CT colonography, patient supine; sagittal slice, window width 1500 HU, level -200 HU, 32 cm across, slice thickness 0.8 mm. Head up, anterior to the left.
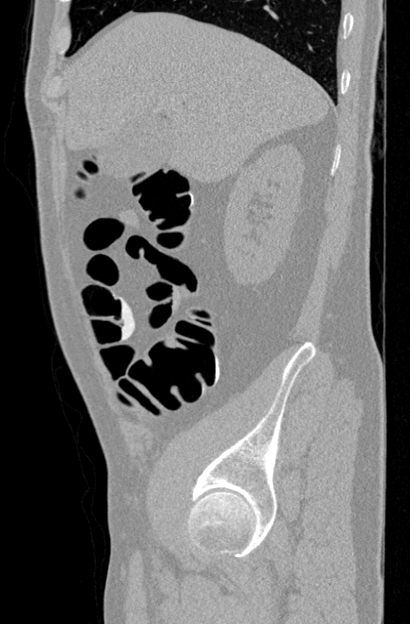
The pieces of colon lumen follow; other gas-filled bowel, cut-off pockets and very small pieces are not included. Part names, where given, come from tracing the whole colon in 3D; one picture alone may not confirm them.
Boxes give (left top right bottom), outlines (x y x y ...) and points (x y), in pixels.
The plane lies 8 cm right of the midline. 5 separate pieces of colon lumen.
Hepatic flexure at (84 162 96 171): 0.7 cm wide, gas only. Cecum near the ascending colon at outline (122 379 125 379 132 384 158 410 158 413 155 414 143 406 138 400 124 390 119 384 120 380): 0.7 cm wide, gas only. Ascending colon near the cecum at outline (180 321 205 329 212 335 209 348 218 358 219 373 217 381 208 384 202 374 196 372 193 375 200 384 200 393 190 402 182 397 179 387 172 384 169 392 179 406 170 409 128 373 140 360 151 367 153 362 149 351 159 342 167 348 184 350 189 348 178 339 203 343 177 332): 2.8 cm wide, a little fluid, tagged bright, near 550 HU, up to 5 mm deep, fluid at (214 356 219 381). Ascending colon near the hepatic flexure at outline (159 170 164 174 172 170 187 180 188 189 177 192 175 194 177 198 193 195 193 204 187 207 189 214 185 221 165 229 160 229 158 225 166 219 156 217 151 220 149 216 152 211 144 209 139 202 142 193 136 195 133 193 133 186): 2.7 cm wide, almost all gas. Ascending colon at (158 233 182 247): 1.2 cm wide, gas only.